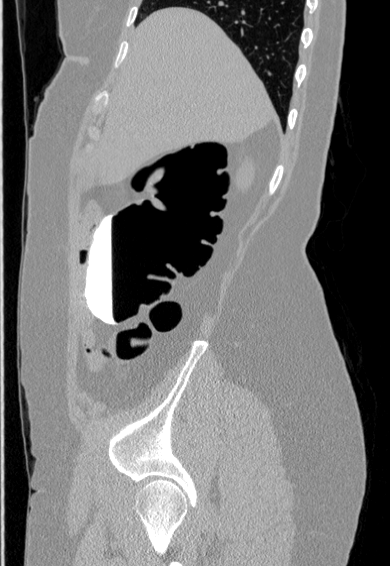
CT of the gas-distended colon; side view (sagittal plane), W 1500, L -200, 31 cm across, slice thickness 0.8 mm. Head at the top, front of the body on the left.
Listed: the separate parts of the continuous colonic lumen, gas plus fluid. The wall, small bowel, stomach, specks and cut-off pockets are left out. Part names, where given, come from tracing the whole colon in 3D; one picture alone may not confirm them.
Positions are pixels; a box gives two corners and an outline is an SVG path.
Patient prone: fluid settles along the front wall.
The plane lies 8 cm right of the midline. Colon lumen: one piece.
1. Stretch from the hepatic flexure to the cecum: outline M206 142L225 148L226 164L215 173L228 176L227 190L221 196L225 200L223 208L208 213L221 220V230L213 243L200 239L201 244L211 247L210 256L190 275L169 262L164 265L174 273L173 277L148 273V279L168 282L170 288L152 302L140 303L135 314L118 322H105L94 316L87 306L85 288L95 229L107 215L116 216L146 200L154 208L166 211L155 196V185L163 178L165 167L157 166L140 191L132 187L133 178L142 168L168 154Z; 5.5 cm wide; 15% of it is fluid, contrast-tagged, about 960 HU, up to 25 mm deep, fluid at x1=85 y1=214 x2=115 y2=322.